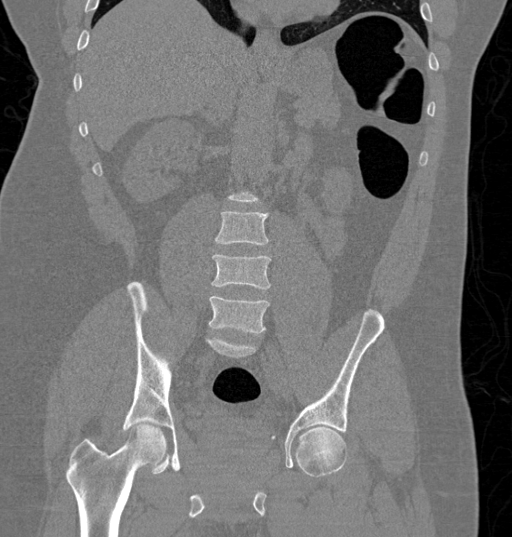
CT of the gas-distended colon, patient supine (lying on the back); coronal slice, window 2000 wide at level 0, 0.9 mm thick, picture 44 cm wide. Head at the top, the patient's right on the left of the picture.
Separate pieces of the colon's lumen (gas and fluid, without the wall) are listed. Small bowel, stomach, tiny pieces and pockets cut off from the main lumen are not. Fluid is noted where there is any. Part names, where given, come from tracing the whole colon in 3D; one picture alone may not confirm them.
Boxes give (left top right bottom), outlines (x y x y ...) and points (x y), in pixels.
4 separate pieces of colon lumen.
1. Rectum, near the midline: (213 368 259 402); 2.9 cm wide.
2. Descending colon running into the splenic flexure, on the patient's left: (336 16 403 108); 4.8 cm wide.
3. Descending colon, on the patient's left: (357 127 407 197); 4.1 cm wide.
4. Descending colon, on the patient's left: (383 69 423 123); 2.8 cm wide.